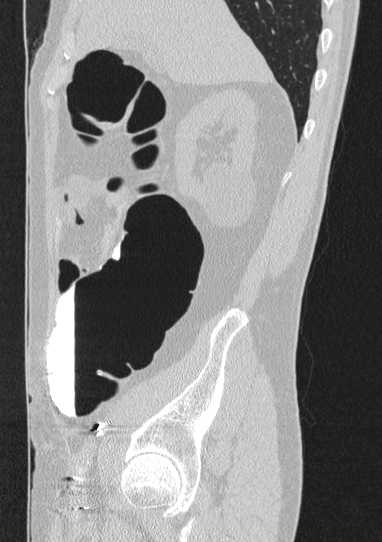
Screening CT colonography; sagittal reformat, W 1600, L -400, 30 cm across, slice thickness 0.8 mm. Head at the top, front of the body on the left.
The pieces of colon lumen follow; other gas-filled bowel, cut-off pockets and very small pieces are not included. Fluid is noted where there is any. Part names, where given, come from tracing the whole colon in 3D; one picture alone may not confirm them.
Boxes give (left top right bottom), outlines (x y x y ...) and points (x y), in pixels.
The fluid lies against the anterior wall of the bowel, so the patient is prone (lying on the front).
The plane lies 7 cm right of the midline. Colon lumen: 6 pieces.
1. Colon: outline (155 195 170 197 183 208 200 237 202 257 195 286 188 290 189 303 164 331 148 364 134 369 126 362 130 371 122 377 98 368 96 375 116 383 114 393 86 414 67 415 51 398 47 369 47 346 56 326 58 299 79 280 100 272 109 259 120 259 112 255 129 233 124 227 128 210 137 201); 7.5 cm wide; about 15% fluid, contrast-tagged, about 1050 HU, up to 24 mm deep, fluid at (112 244 121 258) and (47 287 77 416).
2. Colon: outline (98 50 117 55 123 66 137 70 143 79 118 120 99 120 93 115 79 113 101 131 94 134 74 127 67 88 73 81 77 62); 4.7 cm wide.
3. Colon: outline (146 82 150 82 161 93 164 100 164 114 155 123 130 132 127 127 128 121 134 110 136 100); 2.4 cm wide.
4. Colon: (133 130 155 143); 0.7 cm wide.
5. Colon: (133 145 157 168); 1.4 cm wide.
6. Colon: (141 184 156 192); 0.6 cm wide.